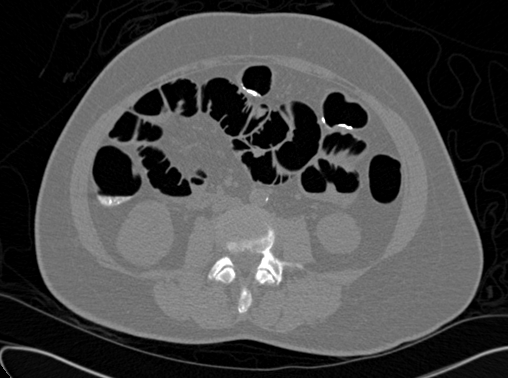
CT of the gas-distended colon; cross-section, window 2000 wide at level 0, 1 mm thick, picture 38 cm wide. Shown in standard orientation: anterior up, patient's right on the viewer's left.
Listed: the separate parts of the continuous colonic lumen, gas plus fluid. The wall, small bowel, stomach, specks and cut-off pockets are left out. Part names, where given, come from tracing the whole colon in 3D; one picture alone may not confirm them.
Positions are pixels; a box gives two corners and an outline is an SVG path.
Patient supine (lying on the back): fluid settles along the back wall.
The slice lies about 2 cm above the iliac crests. 4 separate pieces of colon lumen.
1. Ascending colon, on the patient's right: x1=93 y1=146 x2=140 y2=204; 2.8 cm wide; about 15% fluid, tagged bright, near 420 HU, up to 9 mm deep, fluid at x1=100 y1=193 x2=131 y2=204.
2. Transverse colon, near the midline: x1=242 y1=66 x2=270 y2=94; 1.9 cm wide; fluid fills about 10%, tagged (1300 HU), fluid at x1=242 y1=86 x2=259 y2=94.
3. Transverse colon, on the patient's left: x1=324 y1=93 x2=366 y2=129; 2.0 cm wide; fluid fills about 5%, contrast-tagged, about 1050 HU, up to 5 mm deep, fluid at x1=336 y1=123 x2=353 y2=129.
4. Descending colon, on the patient's left: x1=369 y1=155 x2=400 y2=202; 2.2 cm wide; gas only.